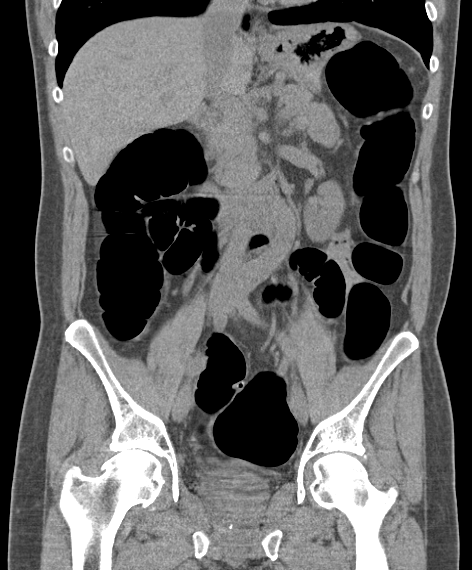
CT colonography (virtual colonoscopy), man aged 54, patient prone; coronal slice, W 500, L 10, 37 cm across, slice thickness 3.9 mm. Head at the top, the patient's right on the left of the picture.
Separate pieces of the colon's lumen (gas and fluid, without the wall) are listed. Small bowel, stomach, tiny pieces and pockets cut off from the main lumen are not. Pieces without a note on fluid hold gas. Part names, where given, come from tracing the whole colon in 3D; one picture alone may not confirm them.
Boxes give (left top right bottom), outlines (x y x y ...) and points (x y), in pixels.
The open lumen of the colon shows in 10 places.
1. Colon, on the patient's right: outline (159 130 173 131 177 139 181 137 179 131 193 138 203 162 203 177 191 182 187 174 180 190 169 194 159 190 152 199 133 192 131 197 139 205 134 210 101 209 96 201 101 178 128 145 133 148 135 140 148 134 155 138); 4.2 cm wide.
2. Colon, on the patient's right: (98 235 161 338); 3.9 cm wide.
3. Colon, on the patient's right: (103 213 142 231); 1.4 cm wide.
4. Colon, near the midline: outline (219 335 225 337 240 353 244 364 244 375 230 385 231 393 224 403 215 408 205 408 197 401 196 392 199 389 201 375 210 361 211 355 208 351 211 347 210 340); 2.7 cm wide.
5. Colon, near the midline: (214 374 297 465); 4.4 cm wide.
6. Colon, on the patient's left: (327 42 409 114); 4.7 cm wide.
7. Colon, on the patient's left: (346 284 389 356); 3.2 cm wide.
8. Colon, on the patient's left: (353 245 400 282); 2.5 cm wide.
9. Colon, on the patient's left: (355 117 413 191); 3.8 cm wide.
10. Colon, on the patient's left: (361 190 406 243); 3.5 cm wide.